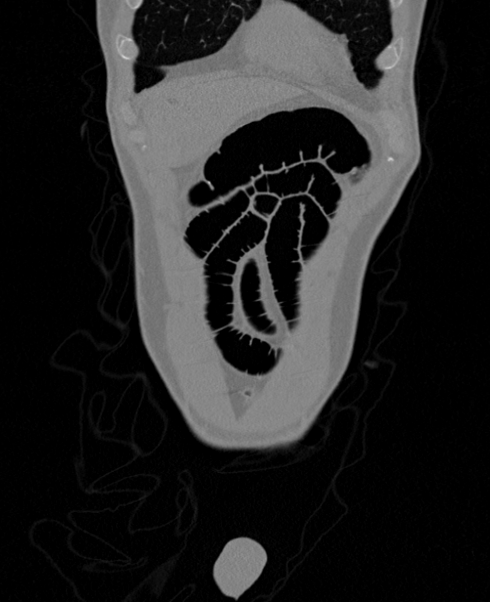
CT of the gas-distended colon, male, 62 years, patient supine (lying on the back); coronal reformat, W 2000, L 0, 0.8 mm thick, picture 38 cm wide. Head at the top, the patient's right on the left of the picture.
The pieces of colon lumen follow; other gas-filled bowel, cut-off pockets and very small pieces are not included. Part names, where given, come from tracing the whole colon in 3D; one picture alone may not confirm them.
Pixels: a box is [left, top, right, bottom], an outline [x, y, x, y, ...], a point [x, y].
Colon lumen: one piece.
1. Transverse colon, across the midline: outline [309, 108, 327, 109, 347, 119, 364, 139, 368, 161, 337, 172, 327, 163, 335, 150, 323, 158, 323, 144, 319, 143, 314, 158, 304, 159, 299, 149, 299, 161, 288, 165, 282, 161, 280, 167, 272, 170, 265, 170, 260, 163, 259, 173, 250, 175, 246, 182, 207, 203, 191, 202, 190, 191, 200, 182, 211, 190, 215, 188, 205, 176, 205, 165, 213, 154, 221, 153, 227, 136, 271, 114]; 3.7 cm wide; gas-filled, no fluid.